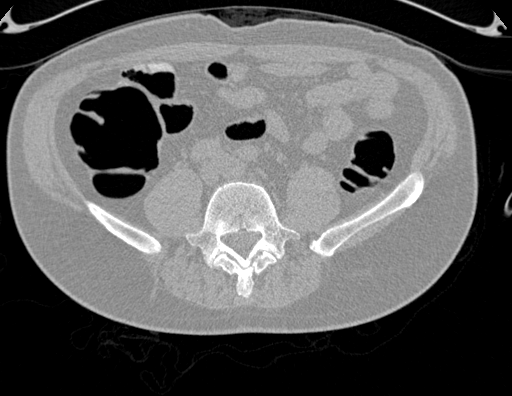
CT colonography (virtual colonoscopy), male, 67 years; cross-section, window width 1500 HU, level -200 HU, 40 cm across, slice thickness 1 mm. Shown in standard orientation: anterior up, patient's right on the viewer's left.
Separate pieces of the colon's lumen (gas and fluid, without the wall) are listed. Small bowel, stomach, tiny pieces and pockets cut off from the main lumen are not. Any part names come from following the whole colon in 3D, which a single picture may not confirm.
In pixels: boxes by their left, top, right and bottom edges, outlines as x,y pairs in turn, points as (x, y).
The fluid lies against the front wall of the bowel, so the patient is prone (lying on the front).
The slice lies about 1 cm below the top of the iliac crests. 5 separate pieces of colon lumen.
Cecum near the ascending colon, on the patient's right, at (l=71, t=87, r=160, b=170): 4.4 cm wide, filled with gas. Ascending colon near the cecum, on the patient's right, at (l=93, t=174, r=144, b=197): 1.7 cm wide, filled with gas. Cecum, on the patient's right, at outline (148,65,162,65,171,68,170,73,173,75,173,91,171,96,160,97,151,92,137,80,131,79,129,77,131,75,130,74,124,76,122,74,123,72,127,74,130,71,133,71,133,74,139,71,145,74,146,71,142,67): 2.3 cm wide, 20% of it is fluid, tagged (230 HU), up to 7 mm deep, fluid at (l=142, t=65, r=171, b=73). Junction of the sigmoid and descending colon, on the patient's left, at outline (344,169,350,169,365,177,367,179,368,185,357,185,355,182,344,175): 0.7 cm wide, gas only. Junction of the sigmoid and descending colon, on the patient's left, at (l=352, t=131, r=393, b=177): 2.4 cm wide, filled with gas.
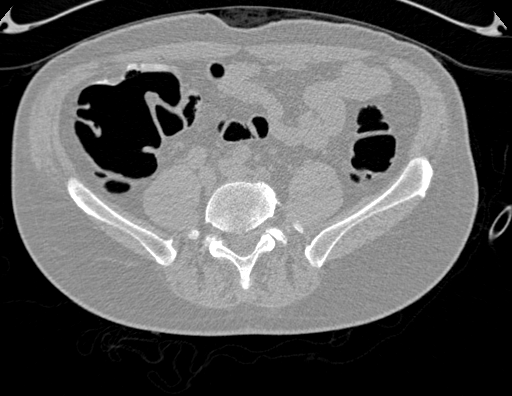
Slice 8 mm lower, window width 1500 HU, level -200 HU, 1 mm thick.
The open lumen of the colon shows in 4 places.
Cecum near the ascending colon, on the patient's right, at outline (146,64,169,68,178,82,179,99,171,105,156,91,144,92,143,99,160,141,157,147,147,144,140,149,155,158,153,172,131,177,101,167,85,149,76,133,76,122,88,126,96,138,101,136,102,129,93,120,77,114,79,109,91,107,88,101,79,104,78,100,84,89,93,85,116,86,127,78,129,66): 4.0 cm wide, fluid fills about 5%, about 200 HU, up to 7 mm deep, fluid at (l=127, t=64, r=169, b=72). Upper cecum or lowest ascending colon, on the patient's right, at (l=106, t=181, r=128, b=192): 0.8 cm wide, no fluid. Junction of the sigmoid and descending colon, on the patient's left, at (l=352, t=135, r=394, b=171): 2.6 cm wide, no fluid. Junction of the sigmoid and descending colon, on the patient's left, at (l=358, t=107, r=387, b=132): 1.6 cm wide, gas-filled, no fluid.
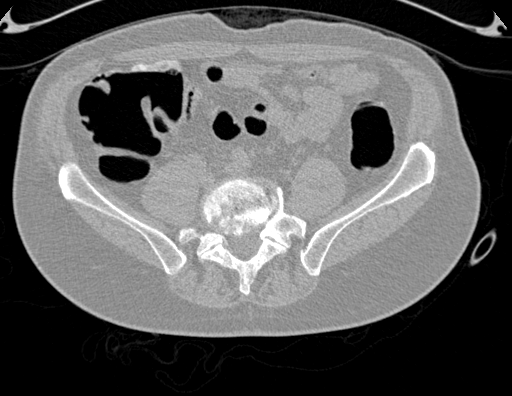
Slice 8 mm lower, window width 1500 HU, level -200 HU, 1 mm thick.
The open lumen of the colon shows in 3 places.
Cecum near the ascending colon, on the patient's right, at outline (159,62,171,65,168,74,180,74,182,86,176,119,159,105,152,109,148,94,139,100,151,136,160,143,159,150,150,155,96,142,94,131,83,123,89,123,89,116,82,115,79,109,85,87,108,95,109,81,103,77,93,80,102,75,107,78,127,74,134,66): 4.0 cm wide, 5% of it is fluid, near 190 HU, up to 9 mm deep, fluid at (l=128, t=62, r=171, b=73). Upper cecum or lowest ascending colon, on the patient's right, at (l=99, t=156, r=148, b=181): 1.9 cm wide, no fluid. Junction of the sigmoid and descending colon, on the patient's left, at (l=351, t=106, r=393, b=168): 3.1 cm wide, filled with gas.